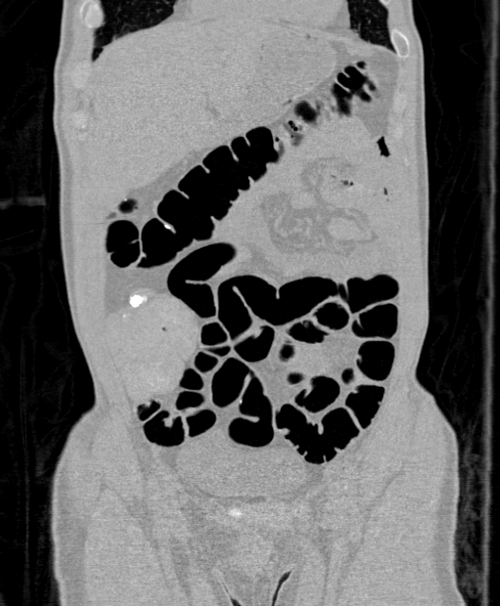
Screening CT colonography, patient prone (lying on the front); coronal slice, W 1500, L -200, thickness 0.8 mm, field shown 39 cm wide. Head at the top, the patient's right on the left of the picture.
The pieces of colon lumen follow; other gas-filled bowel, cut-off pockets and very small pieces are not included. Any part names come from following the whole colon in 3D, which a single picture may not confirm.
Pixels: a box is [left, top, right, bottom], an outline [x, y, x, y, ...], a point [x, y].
The open lumen of the colon shows in 10 places.
Cecum, on the patient's right, at outline [141, 286, 151, 292, 145, 304, 179, 304, 197, 327, 192, 334, 193, 351, 183, 359, 177, 386, 166, 393, 153, 391, 137, 397, 126, 389, 125, 373, 119, 369, 109, 346, 111, 335, 103, 326, 112, 325, 109, 319, 117, 317, 116, 308, 129, 305]: 5.9 cm wide, filled with fluid, untagged (90 HU). Transverse colon, on the patient's right, at [107, 220, 138, 266]: 1.9 cm wide, gas only. Transverse colon, on the patient's right, at [121, 202, 132, 210]: 0.7 cm wide, no fluid. Transverse colon, on the patient's right, at outline [261, 127, 269, 130, 277, 158, 266, 162, 264, 172, 256, 179, 247, 176, 248, 187, 236, 189, 237, 196, 228, 201, 230, 205, 224, 215, 219, 219, 209, 216, 213, 225, 208, 238, 193, 238, 162, 263, 138, 265, 147, 257, 142, 231, 150, 220, 155, 218, 174, 234, 177, 231, 158, 213, 166, 194, 174, 190, 188, 200, 188, 194, 178, 186, 180, 181, 197, 166, 208, 174, 210, 169, 203, 161, 220, 146, 227, 146, 232, 159, 238, 162, 231, 145, 233, 140, 242, 137, 250, 146, 247, 133]: 3.1 cm wide, filled with gas. Sigmoid colon, near the midline, at [212, 358, 249, 405]: 2.3 cm wide, gas-filled, no fluid. Sigmoid colon, near the midline, at outline [253, 378, 259, 382, 261, 392, 270, 405, 272, 437, 262, 445, 251, 445, 235, 440, 230, 435, 229, 428, 236, 419, 247, 420, 252, 423, 257, 423, 260, 420, 256, 415, 242, 413, 240, 409, 243, 396]: 1.8 cm wide, filled with gas. Sigmoid colon, on the patient's left, at outline [284, 404, 298, 410, 307, 424, 316, 425, 319, 435, 324, 432, 324, 417, 337, 408, 345, 410, 358, 431, 342, 448, 334, 446, 335, 453, 329, 460, 324, 453, 320, 463, 307, 461, 305, 457, 308, 451, 305, 449, 300, 453, 297, 449, 300, 446, 286, 438, 291, 431, 287, 427, 277, 426, 276, 416]: 2.3 cm wide, no fluid. Transverse colon, on the patient's left, at [297, 103, 314, 120]: 0.8 cm wide, gas-filled, no fluid. Splenic flexure running into the transverse colon, on the patient's left, at outline [348, 67, 354, 68, 365, 78, 359, 88, 359, 92, 364, 92, 368, 96, 368, 99, 362, 98, 357, 90, 351, 93, 349, 97, 344, 96, 343, 102, 347, 106, 346, 109, 348, 112, 345, 112, 341, 110, 338, 101, 339, 98, 334, 92, 334, 85, 338, 85, 347, 93, 351, 92, 350, 88, 345, 86, 338, 80, 338, 76, 340, 73, 346, 78, 351, 77, 345, 71, 345, 69]: 1.1 cm wide, gas only. Sigmoid colon, on the patient's left, at outline [360, 386, 376, 386, 383, 388, 381, 399, 376, 402, 378, 405, 376, 411, 365, 427, 361, 425, 354, 410, 346, 404, 348, 396, 351, 393, 358, 393]: 1.9 cm wide, no fluid.